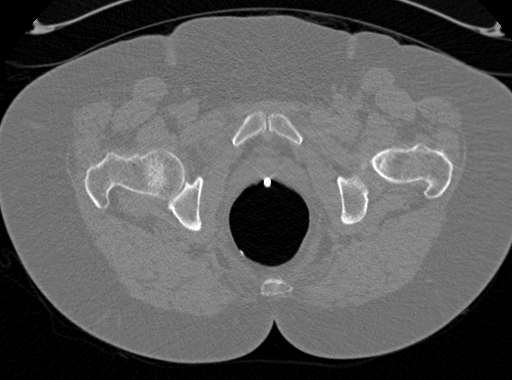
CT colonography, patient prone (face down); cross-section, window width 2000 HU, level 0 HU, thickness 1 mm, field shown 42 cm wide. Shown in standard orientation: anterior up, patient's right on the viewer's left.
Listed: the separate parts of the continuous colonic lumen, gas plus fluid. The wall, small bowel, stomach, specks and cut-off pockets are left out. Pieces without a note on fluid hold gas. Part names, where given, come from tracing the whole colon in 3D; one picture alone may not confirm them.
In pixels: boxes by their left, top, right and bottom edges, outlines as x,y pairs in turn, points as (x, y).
The slice lies about 15 cm below the top of the iliac crests. One piece of colon lumen.
1. Rectum, near the midline: (l=230, t=180, r=308, b=265); 6.0 cm wide; gas-filled; some tagged residue lies along the wall.
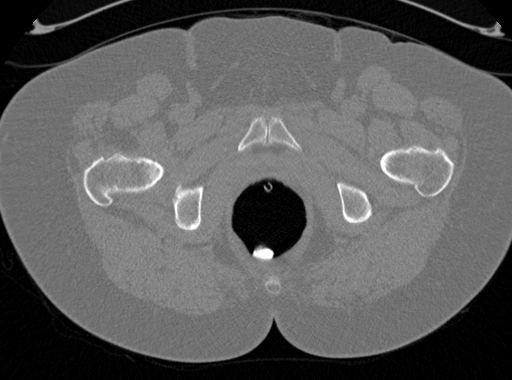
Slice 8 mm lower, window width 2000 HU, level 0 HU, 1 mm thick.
Colon lumen: one piece.
1. Rectum, near the midline: (l=232, t=181, r=305, b=262); 5.0 cm wide; 5% of it is fluid, tagged (1170 HU), up to 15 mm deep, fluid at (l=253, t=245, r=272, b=262).
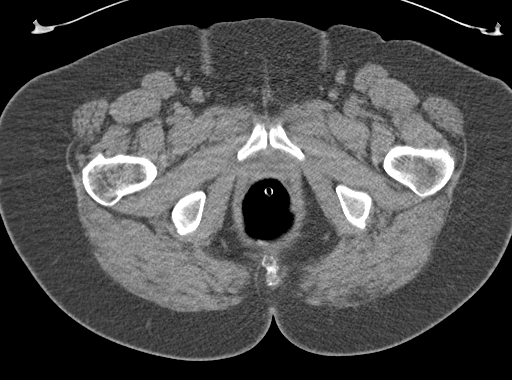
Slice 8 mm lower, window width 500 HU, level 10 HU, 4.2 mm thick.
Colon lumen: one piece.
1. Rectum, near the midline: (l=245, t=181, r=286, b=233); 3.1 cm wide.